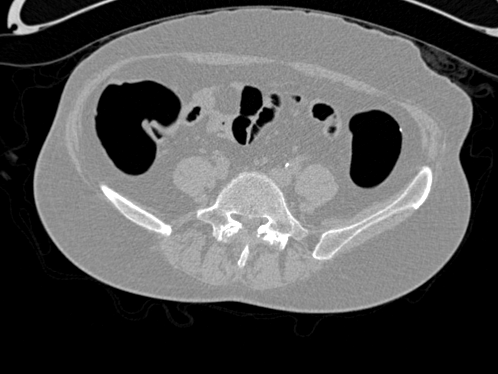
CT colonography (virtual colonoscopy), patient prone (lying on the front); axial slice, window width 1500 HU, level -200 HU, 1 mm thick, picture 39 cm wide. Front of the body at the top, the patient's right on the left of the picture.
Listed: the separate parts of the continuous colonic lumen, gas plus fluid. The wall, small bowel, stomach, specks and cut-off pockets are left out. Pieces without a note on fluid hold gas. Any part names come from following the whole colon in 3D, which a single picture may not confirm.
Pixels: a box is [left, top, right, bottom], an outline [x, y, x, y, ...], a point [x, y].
Height: about 1 cm below the top of the iliac crests. Colon lumen: 2 pieces.
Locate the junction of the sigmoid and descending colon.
On the patient's left, [350, 110, 401, 186], 3.8 cm wide.
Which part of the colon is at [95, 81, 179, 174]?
Cecum near the ascending colon, 3.7 cm wide.